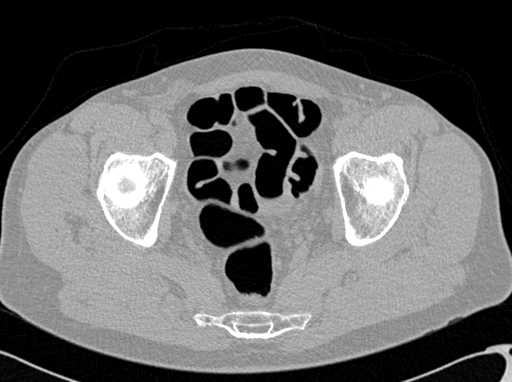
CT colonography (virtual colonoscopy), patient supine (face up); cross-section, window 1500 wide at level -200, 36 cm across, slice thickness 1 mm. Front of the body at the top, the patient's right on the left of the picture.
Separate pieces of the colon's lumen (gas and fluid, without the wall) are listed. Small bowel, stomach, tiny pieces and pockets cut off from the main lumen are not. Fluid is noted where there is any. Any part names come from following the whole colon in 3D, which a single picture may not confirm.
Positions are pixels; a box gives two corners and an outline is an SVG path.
Height: about 12 cm below the top of the iliac crests. The open lumen of the colon shows in 3 places.
Sigmoid colon near the rectum, near the midline, at outline M209 205L250 218L260 225L262 233L227 246L215 244L206 236L200 222L202 210Z: 2.5 cm wide. Upper rectum or lowest sigmoid colon, near the midline, at x1=225 y1=243 x2=271 y2=295: 2.9 cm wide. Sigmoid colon, on the patient's left, at outline M310 156L314 159L316 163L313 178L311 183L307 186V189L298 191L297 196H295L292 192L293 186L289 179L291 178L298 182L301 178L296 172L292 170L293 165L299 158L305 159Z: 1.4 cm wide.
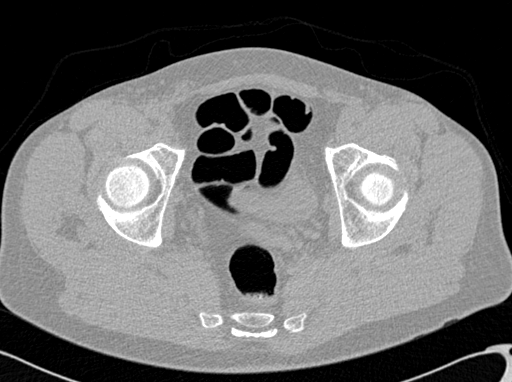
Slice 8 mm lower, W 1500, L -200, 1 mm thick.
The open lumen of the colon shows in one place.
Upper rectum or lowest sigmoid colon, near the midline, at x1=230 y1=246 x2=275 y2=294: 2.9 cm wide.
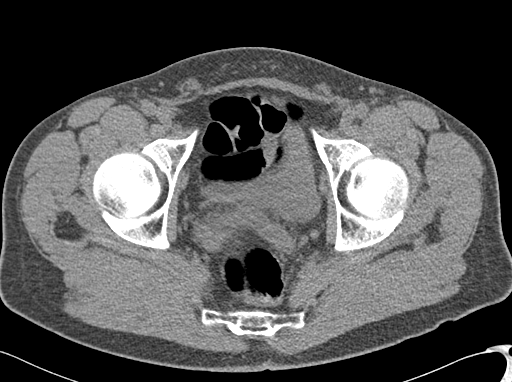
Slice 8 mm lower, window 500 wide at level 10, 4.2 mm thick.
The open lumen of the colon shows in 2 places.
Rectum, near the midline, at x1=227 y1=262 x2=239 y2=287: 0.7 cm wide. Upper rectum or lowest sigmoid colon, near the midline, at x1=250 y1=253 x2=281 y2=293: 1.8 cm wide.